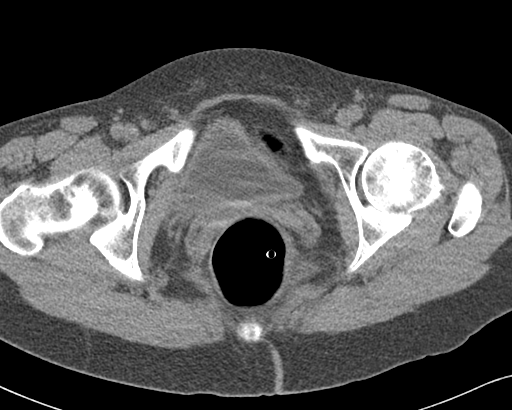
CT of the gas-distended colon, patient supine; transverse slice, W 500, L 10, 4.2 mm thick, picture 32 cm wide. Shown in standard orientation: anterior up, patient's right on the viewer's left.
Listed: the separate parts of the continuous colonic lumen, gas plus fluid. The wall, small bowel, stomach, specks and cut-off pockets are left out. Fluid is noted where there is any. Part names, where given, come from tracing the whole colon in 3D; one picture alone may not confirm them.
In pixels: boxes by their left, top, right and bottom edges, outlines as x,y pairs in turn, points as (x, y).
Level: about 16 cm below the iliac crests. One piece of colon lumen.
1. Rectum, near the midline: (l=213, t=221, r=283, b=302); 4.2 cm wide.
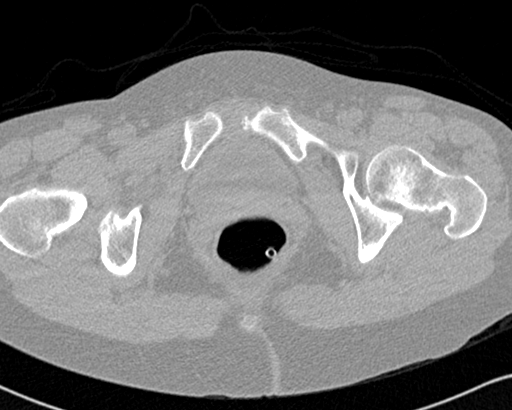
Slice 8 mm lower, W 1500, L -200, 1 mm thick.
The open lumen of the colon shows in one place.
1. Rectum, near the midline: (l=218, t=220, r=284, b=269); 2.7 cm wide.
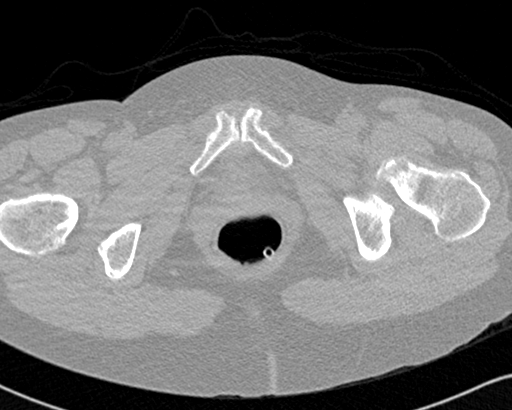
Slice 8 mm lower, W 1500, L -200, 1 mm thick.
Colon lumen: one piece.
1. Rectum, near the midline: (l=219, t=218, r=280, b=262); 2.5 cm wide.